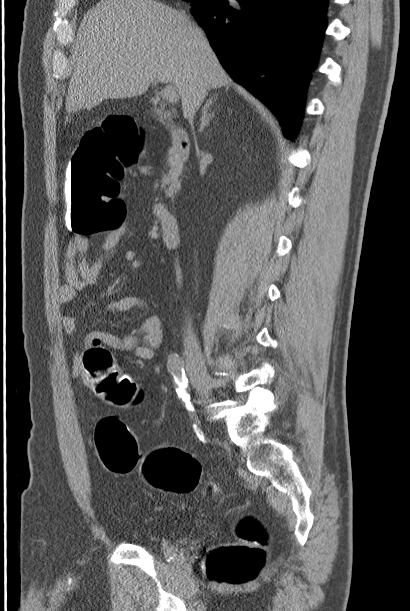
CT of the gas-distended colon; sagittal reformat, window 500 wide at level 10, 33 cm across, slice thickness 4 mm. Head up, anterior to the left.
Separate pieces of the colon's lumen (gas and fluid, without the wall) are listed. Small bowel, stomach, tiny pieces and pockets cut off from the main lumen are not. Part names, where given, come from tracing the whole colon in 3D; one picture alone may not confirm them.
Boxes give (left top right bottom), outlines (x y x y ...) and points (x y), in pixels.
Position: prone (lying on the front), as the fluid layers on the anterior side.
The plane lies 3 cm right of the midline. 7 separate pieces of colon lumen.
1. Transverse colon: (66 116 139 232); 3.1 cm wide; fluid fills about 5%, contrast-tagged, about 720 HU, up to 6 mm deep, fluid at (66 163 72 229).
2. Sigmoid colon: (84 349 110 370); 1.5 cm wide; gas only.
3. Sigmoid colon: (96 418 137 471); 2.9 cm wide; filled with gas.
4. Sigmoid colon: outline (115 373 113 379 113 384 115 386 125 379 128 380 130 384 134 384 134 388 130 393 129 397 122 403 111 399 108 396 109 390 107 388 101 390 98 389 98 387 107 378); 1.4 cm wide; gas-filled; some tagged residue lies along the wall.
5. Sigmoid colon near the rectum: (144 449 199 490); 3.2 cm wide; filled with gas.
6. Rectum: (202 547 262 581); 2.7 cm wide; under 5% fluid, up to 5 mm deep, fluid at (202 559 207 572).
7. Rectum: (241 524 262 540); 1.1 cm wide; filled with gas.